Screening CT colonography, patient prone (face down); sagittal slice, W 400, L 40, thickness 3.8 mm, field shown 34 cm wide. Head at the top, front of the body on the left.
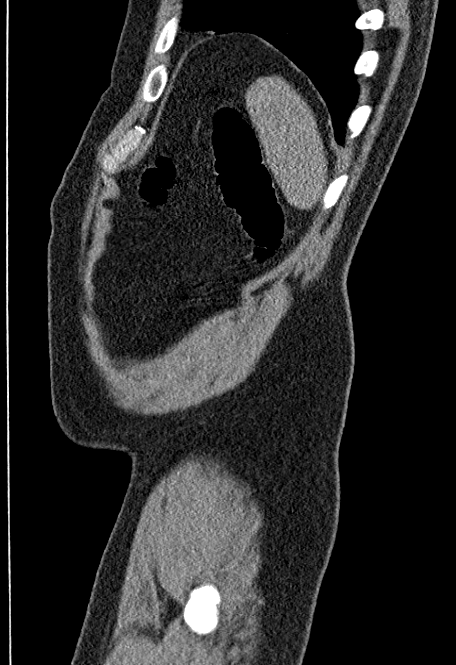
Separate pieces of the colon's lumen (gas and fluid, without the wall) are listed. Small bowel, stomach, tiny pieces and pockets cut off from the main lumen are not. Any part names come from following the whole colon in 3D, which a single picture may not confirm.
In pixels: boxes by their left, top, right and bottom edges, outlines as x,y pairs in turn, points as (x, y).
The plane lies 14 cm left of the midline. Colon lumen: 6 pieces.
Transverse colon at (l=142, t=184, r=165, b=201): 1.0 cm wide, gas only. Transverse colon at outline (149,169,156,170,164,174,171,180,171,184,169,186,164,187,160,184,150,183,146,181,144,177): 1.0 cm wide, gas-filled, no fluid. Transverse colon at (l=159, t=161, r=172, b=172): 0.6 cm wide, gas-filled, no fluid. Descending colon near the splenic flexure at outline (239,120,252,132,260,157,257,164,269,177,281,216,279,237,251,235,237,207,226,201,222,188,226,183,219,181,222,172,216,163,213,134): 3.4 cm wide, no fluid. Splenic flexure at (l=216, t=111, r=237, b=125): 0.7 cm wide, gas only. Descending colon at (l=257, t=242, r=278, b=248): 0.5 cm wide, no fluid.